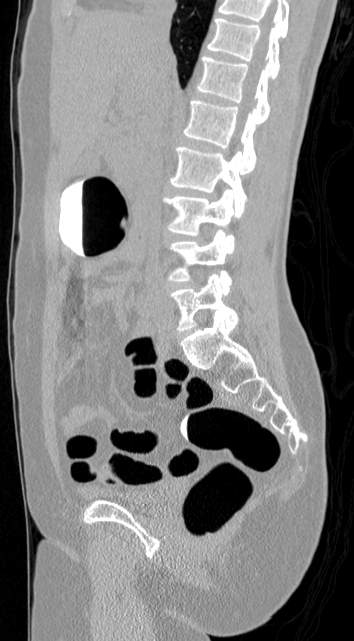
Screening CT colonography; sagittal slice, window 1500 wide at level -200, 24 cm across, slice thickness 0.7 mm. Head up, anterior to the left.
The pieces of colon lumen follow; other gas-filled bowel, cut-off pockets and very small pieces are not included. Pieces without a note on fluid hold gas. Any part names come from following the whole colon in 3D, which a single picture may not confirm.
In pixels: boxes by their left, top, right and bottom edges, outlines as x,y pairs in turn, points as (x, y).
Patient prone (lying on the front): fluid settles along the front wall.
The plane lies 2 cm right of the midline. Colon lumen: 3 pieces.
1. Transverse colon: (l=59, t=177, r=126, b=255); 4.2 cm wide; 40% of it is fluid, tagged bright, near 910 HU, up to 19 mm deep, fluid at (l=59, t=178, r=86, b=255).
2. Sigmoid colon near the rectum: outline (211,408,241,413,269,431,278,444,276,461,268,469,257,470,245,464,226,446,207,449,186,439,181,431,184,418); 2.8 cm wide; under 5% fluid, tagged (880 HU), up to 5 mm deep, fluid at (l=181, t=417, r=188, b=439).
3. Rectum: (l=183, t=464, r=251, b=534); 3.2 cm wide.